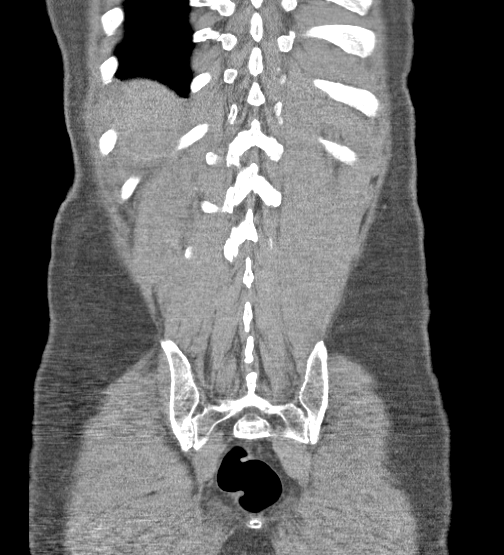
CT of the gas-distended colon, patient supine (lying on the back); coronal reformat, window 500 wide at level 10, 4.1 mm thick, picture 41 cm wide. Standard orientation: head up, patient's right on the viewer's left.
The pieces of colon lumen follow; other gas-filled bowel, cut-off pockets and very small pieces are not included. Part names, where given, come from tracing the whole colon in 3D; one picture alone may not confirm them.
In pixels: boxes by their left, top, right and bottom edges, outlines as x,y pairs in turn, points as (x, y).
The open lumen of the colon shows in one place.
1. Colonic loop, near the midline: outline (235,450,243,453,238,457,240,463,251,460,261,462,278,480,280,488,278,494,268,504,258,509,249,509,243,505,241,499,246,493,242,489,229,491,220,486,218,478,223,461); 2.9 cm wide; no fluid.